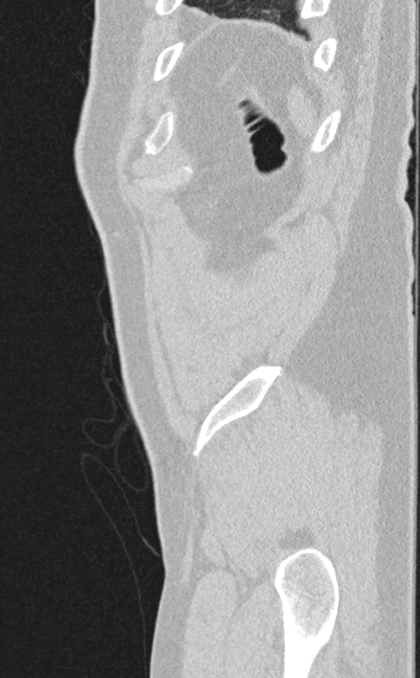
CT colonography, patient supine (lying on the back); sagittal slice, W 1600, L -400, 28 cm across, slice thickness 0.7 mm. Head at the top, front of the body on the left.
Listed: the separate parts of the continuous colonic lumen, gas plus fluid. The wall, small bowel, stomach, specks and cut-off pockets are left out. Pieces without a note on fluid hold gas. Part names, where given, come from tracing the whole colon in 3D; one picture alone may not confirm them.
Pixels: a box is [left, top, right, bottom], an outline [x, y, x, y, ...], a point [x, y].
The plane lies 14 cm left of the midline. The open lumen of the colon shows in one place.
Descending colon at [250, 119, 284, 170]: 1.9 cm wide.